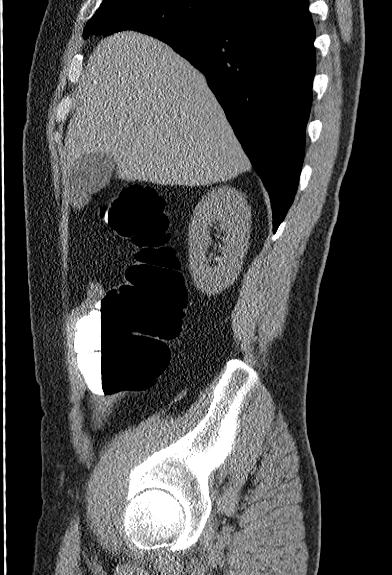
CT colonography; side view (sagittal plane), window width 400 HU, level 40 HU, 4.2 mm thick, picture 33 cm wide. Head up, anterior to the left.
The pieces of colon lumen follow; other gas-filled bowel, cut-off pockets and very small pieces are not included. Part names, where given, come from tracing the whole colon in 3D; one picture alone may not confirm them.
Pixels: a box is [left, top, right, bottom], an outline [x, y, x, y, ...], a point [x, y].
Position: prone (lying on the front), as the fluid layers on the front side.
The plane lies 9 cm right of the midline. Colon lumen: 3 pieces.
Stretch from the ascending colon to the cecum at [75, 265, 185, 394]: 5.2 cm wide, fluid fills about 20%, tagged (1070 HU), up to 25 mm deep, fluid at [75, 300, 104, 394]. Hepatic flexure at outline [132, 186, 138, 186, 141, 194, 145, 193, 146, 189, 153, 190, 154, 198, 163, 203, 161, 216, 166, 222, 166, 227, 160, 234, 142, 245, 138, 244, 134, 238, 150, 229, 154, 222, 122, 234, 105, 220, 105, 216, 114, 211, 114, 203, 123, 191]: 3.1 cm wide, gas-filled, no fluid. Ascending colon near the hepatic flexure at outline [144, 250, 154, 250, 157, 252, 172, 255, 176, 258, 177, 267, 141, 260, 138, 257, 138, 253]: 1.1 cm wide, filled with gas.